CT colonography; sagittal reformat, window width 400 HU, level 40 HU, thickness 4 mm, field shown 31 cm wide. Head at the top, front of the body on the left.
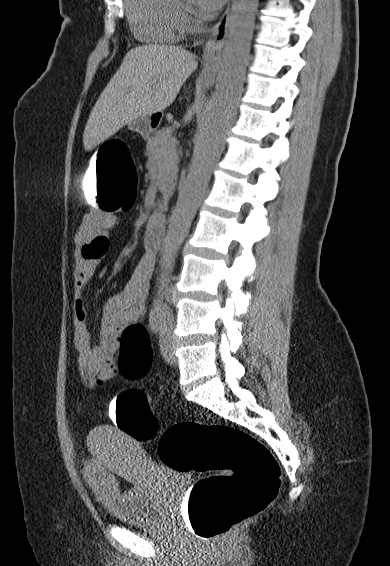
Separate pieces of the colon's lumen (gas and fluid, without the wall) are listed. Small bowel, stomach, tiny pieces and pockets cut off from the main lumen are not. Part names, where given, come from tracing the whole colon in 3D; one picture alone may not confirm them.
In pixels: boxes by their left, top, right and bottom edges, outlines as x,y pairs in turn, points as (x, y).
The fluid lies against the front wall of the bowel, so the patient is prone (lying on the front).
The plane lies 1 cm left of the midline. 4 separate pieces of colon lumen.
1. Transverse colon: (l=83, t=141, r=135, b=210); 3.9 cm wide; 25% of it is fluid, tagged bright, near 740 HU, up to 16 mm deep, fluid at (l=83, t=152, r=102, b=209).
2. Sigmoid colon: (l=109, t=391, r=155, b=438); 2.9 cm wide; about 10% fluid, tagged bright, near 1080 HU, up to 7 mm deep, fluid at (l=109, t=399, r=117, b=424).
3. Sigmoid colon: (l=122, t=327, r=151, b=374); 2.3 cm wide; filled with gas.
4. Rectum near the sigmoid colon: outline (180,424,227,428,263,447,278,468,278,485,272,498,224,531,203,536,190,530,181,514,185,492,201,481,232,478,238,473,227,466,198,470,192,465,182,470,166,463,160,453,161,441); 4.1 cm wide; under 5% fluid, tagged bright, near 670 HU, up to 10 mm deep, fluid at (l=181, t=491, r=192, b=526).